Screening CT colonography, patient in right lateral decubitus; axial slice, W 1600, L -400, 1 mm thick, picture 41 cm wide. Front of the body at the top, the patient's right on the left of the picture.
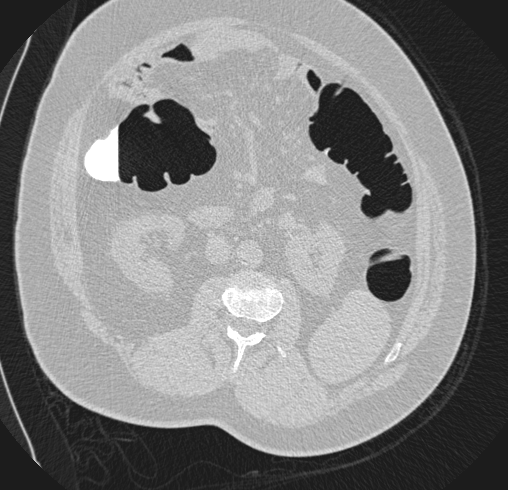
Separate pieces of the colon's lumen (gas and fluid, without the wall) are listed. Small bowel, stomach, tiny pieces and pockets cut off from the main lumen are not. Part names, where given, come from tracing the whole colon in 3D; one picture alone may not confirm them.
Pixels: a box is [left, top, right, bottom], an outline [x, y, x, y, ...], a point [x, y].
Level: about 7 cm above the iliac crests. Colon lumen: 5 pieces.
Hepatic flexure, on the patient's right, at [85, 128, 117, 180]: 2.5 cm wide, fluid-filled, almost no gas, tagged (930 HU). Cecum near the ascending colon, on the patient's right, at [119, 99, 215, 191]: 4.5 cm wide, no fluid. Transverse colon, on the patient's left, at outline [329, 84, 340, 86, 335, 96, 344, 88, 355, 92, 389, 138, 391, 150, 384, 157, 396, 157, 393, 163, 399, 163, 406, 176, 400, 185, 408, 183, 411, 189, 410, 203, 402, 211, 387, 208, 379, 215, 366, 215, 361, 207, 362, 198, 371, 192, 358, 178, 359, 172, 348, 169, 347, 158, 342, 163, 334, 161, 328, 155, 329, 146, 320, 150, 312, 141, 309, 126, 314, 122, 309, 119, 318, 111, 321, 92]: 4.6 cm wide, filled with gas. Descending colon, on the patient's left, at [366, 255, 410, 300]: 3.1 cm wide, filled with gas. Descending colon, on the patient's left, at [370, 249, 389, 260]: 0.5 cm wide, no fluid.